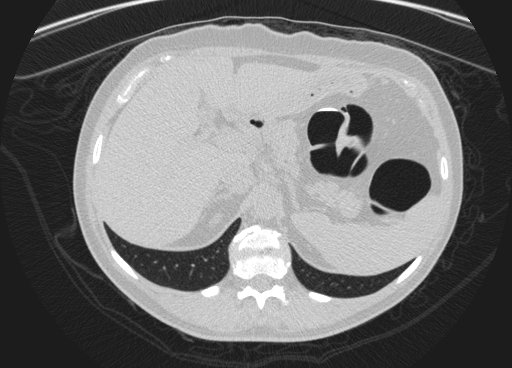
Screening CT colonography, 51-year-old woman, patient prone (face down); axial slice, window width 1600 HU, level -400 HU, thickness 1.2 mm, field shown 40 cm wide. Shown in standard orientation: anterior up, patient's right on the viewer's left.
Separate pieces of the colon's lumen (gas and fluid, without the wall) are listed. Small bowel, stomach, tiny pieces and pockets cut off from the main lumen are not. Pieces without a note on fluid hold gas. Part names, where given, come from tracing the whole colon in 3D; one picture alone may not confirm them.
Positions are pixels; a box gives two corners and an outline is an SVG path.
The slice lies about 16 cm above the iliac crests. 4 separate pieces of colon lumen.
1. Transverse colon, on the patient's left: outline M318 112H338L343 117L336 137L331 143L337 157L340 156L344 148L351 149L357 154L346 175L320 172L312 163L311 151L322 149L330 144L329 142L312 144L309 139L308 125L313 115Z; 2.3 cm wide; gas-filled; some tagged residue lies along the wall.
2. Transverse colon near the left colic (splenic) flexure, on the patient's left: x1=347 y1=105 x2=371 y2=141; 1.7 cm wide.
3. Transverse colon, on the patient's left: x1=350 y1=155 x2=366 y2=175; 0.7 cm wide.
4. Descending colon near the left colic (splenic) flexure, on the patient's left: x1=370 y1=159 x2=429 y2=210; 3.9 cm wide.
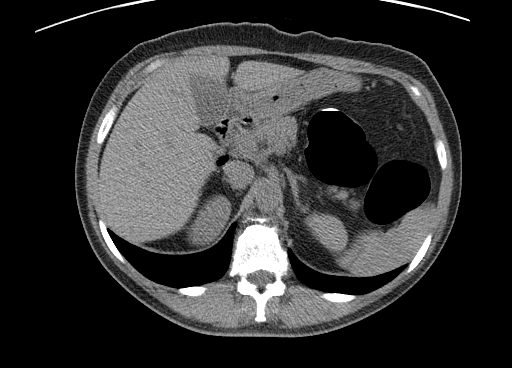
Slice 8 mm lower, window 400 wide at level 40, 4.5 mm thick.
2 separate pieces of colon lumen.
1. Transverse colon, on the patient's left: x1=305 y1=112 x2=375 y2=184; 4.3 cm wide; gas-filled; some tagged residue lies along the wall.
2. Descending colon near the left colic (splenic) flexure, on the patient's left: x1=365 y1=162 x2=428 y2=221; 3.8 cm wide.
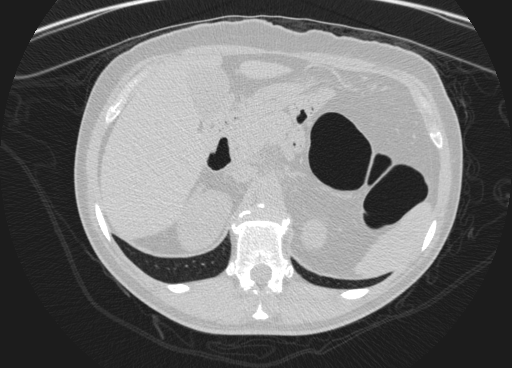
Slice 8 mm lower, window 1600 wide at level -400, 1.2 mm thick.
Colon lumen: 3 pieces.
1. Transverse colon, on the patient's left: x1=309 y1=113 x2=370 y2=189; 4.7 cm wide.
2. Descending colon near the left colic (splenic) flexure, on the patient's left: outline M398 165L409 167L421 175L427 189L426 195L394 222L371 227L364 219V214H367L364 201L372 188Z; 3.3 cm wide.
3. Transverse colon, on the patient's left: outline M377 155H383L387 157L390 163L369 184L368 181L370 173L375 157Z; 1.1 cm wide.